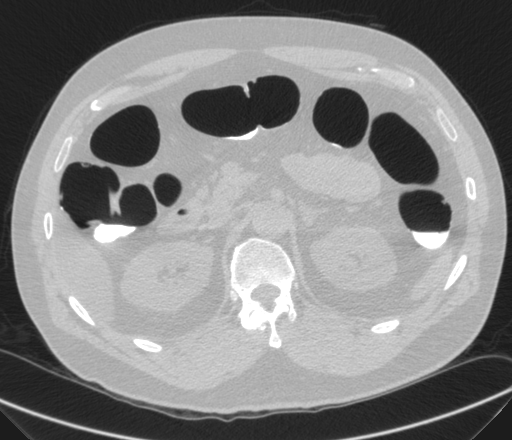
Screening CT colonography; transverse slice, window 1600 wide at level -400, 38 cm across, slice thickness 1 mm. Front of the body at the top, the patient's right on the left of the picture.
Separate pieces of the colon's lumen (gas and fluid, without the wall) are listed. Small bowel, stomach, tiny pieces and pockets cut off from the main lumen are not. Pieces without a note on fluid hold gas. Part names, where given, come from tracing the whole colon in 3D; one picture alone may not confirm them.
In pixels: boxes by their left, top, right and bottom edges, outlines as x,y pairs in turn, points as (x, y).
Position: supine (face up), as the fluid layers on the posterior side.
The slice lies about 14 cm above the iliac crests. Colon lumen: 7 pieces.
1. Right colic (hepatic) flexure running into the ascending colon, on the patient's right: outline (74,163,83,168,106,167,116,176,116,190,110,187,107,190,109,224,122,223,114,215,120,217,122,214,123,191,135,185,144,186,149,192,155,207,153,217,110,241,98,240,95,231,104,222,101,219,88,219,87,226,80,227,61,204,64,197,62,179,68,166); 3.3 cm wide; 15% of it is fluid, contrast-tagged, about 1210 HU, up to 19 mm deep, fluid at (l=95, t=217, r=139, b=241).
2. Transverse colon, on the patient's right: (l=91, t=106, r=158, b=165); 4.1 cm wide.
3. Right colic (hepatic) flexure, on the patient's right: (l=154, t=175, r=180, b=205); 1.8 cm wide.
4. Transverse colon, near the midline: (l=182, t=76, r=298, b=139); 3.6 cm wide; 5% of it is fluid, contrast-tagged, about 600 HU, fluid at (l=225, t=124, r=265, b=139).
5. Transverse colon, on the patient's left: (l=313, t=88, r=367, b=146); 3.9 cm wide.
6. Descending colon, on the patient's left: (l=369, t=113, r=437, b=183); 3.7 cm wide.
7. Descending colon, on the patient's left: (l=400, t=191, r=450, b=248); 3.0 cm wide; about 25% fluid, contrast-tagged, about 850 HU, up to 17 mm deep, fluid at (l=411, t=226, r=447, b=248).